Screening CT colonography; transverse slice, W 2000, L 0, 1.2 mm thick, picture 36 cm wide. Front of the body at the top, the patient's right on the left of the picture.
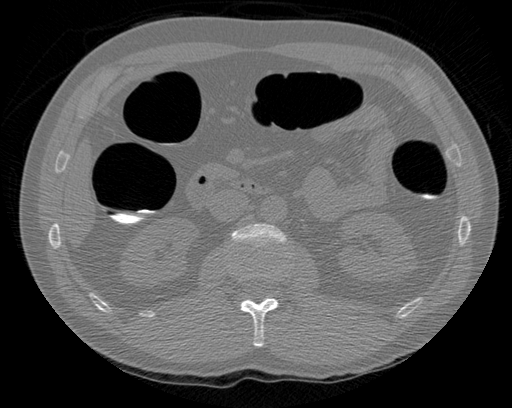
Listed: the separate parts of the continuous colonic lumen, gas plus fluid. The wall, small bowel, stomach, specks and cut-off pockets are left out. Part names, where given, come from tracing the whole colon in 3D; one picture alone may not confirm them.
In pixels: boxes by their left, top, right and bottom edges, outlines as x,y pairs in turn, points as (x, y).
Position: supine, as the fluid layers on the back side.
Height: about 9 cm above the top of the iliac crests. The open lumen of the colon shows in 4 places.
Ascending colon near the right colic (hepatic) flexure, on the patient's right, at (l=93, t=143, r=175, b=223): 4.8 cm wide, fluid fills about 10%, tagged (980 HU), up to 11 mm deep, fluid at (l=110, t=209, r=155, b=223). Transverse colon, on the patient's right, at (l=124, t=72, r=200, b=142): 4.4 cm wide, gas-filled, no fluid. Transverse colon, on the patient's left, at (l=253, t=73, r=362, b=129): 3.9 cm wide, filled with gas. Descending colon, on the patient's left, at (l=392, t=141, r=446, b=198): 3.4 cm wide, 5% of it is fluid, tagged bright, near 550 HU, up to 5 mm deep, fluid at (l=419, t=192, r=436, b=198).
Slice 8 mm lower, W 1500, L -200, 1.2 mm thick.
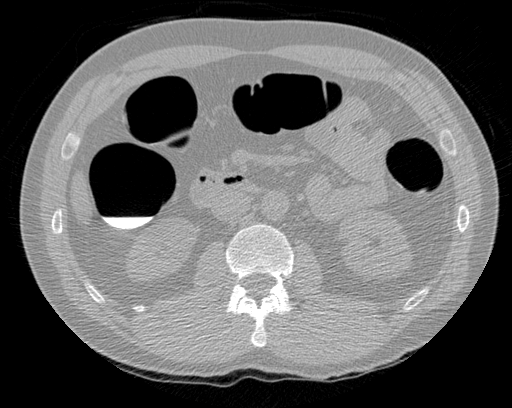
Colon lumen: 4 pieces.
Ascending colon, on the patient's right, at (l=90, t=143, r=175, b=228): 5.3 cm wide, about 10% fluid, contrast-tagged, about 1570 HU, up to 10 mm deep, fluid at (l=103, t=215, r=152, b=228). Transverse colon, on the patient's right, at (l=126, t=76, r=196, b=142): 4.0 cm wide, no fluid. Transverse colon, near the midline, at (l=233, t=74, r=341, b=133): 3.8 cm wide, filled with gas. Descending colon, on the patient's left, at (l=387, t=139, r=442, b=190): 3.3 cm wide, no fluid.
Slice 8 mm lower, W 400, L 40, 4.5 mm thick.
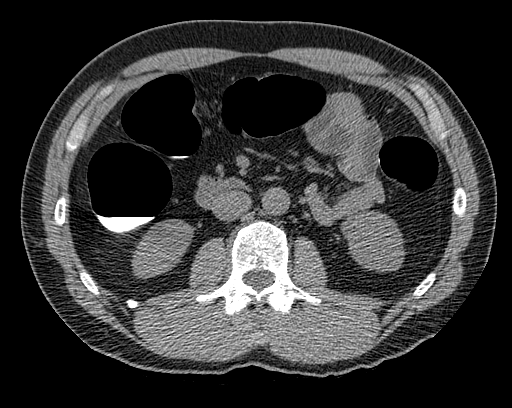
The open lumen of the colon shows in 4 places.
Ascending colon, on the patient's right, at (l=89, t=144, r=171, b=230): 5.4 cm wide, 10% of it is fluid, tagged bright, near 1020 HU, up to 13 mm deep, fluid at (l=97, t=213, r=153, b=230). Transverse colon, on the patient's right, at (l=122, t=75, r=199, b=154): 4.3 cm wide, no fluid. Transverse colon, near the midline, at (l=224, t=76, r=322, b=135): 3.8 cm wide, filled with gas. Descending colon, on the patient's left, at (l=380, t=138, r=436, b=188): 2.6 cm wide, gas-filled, no fluid.